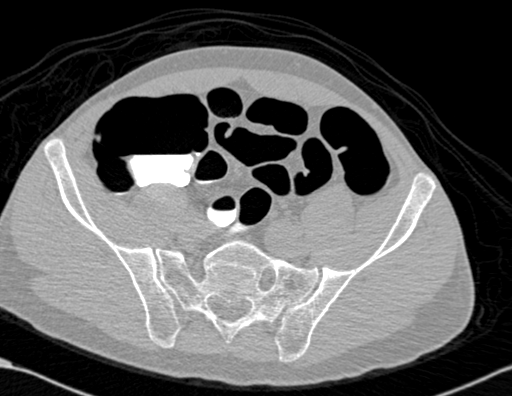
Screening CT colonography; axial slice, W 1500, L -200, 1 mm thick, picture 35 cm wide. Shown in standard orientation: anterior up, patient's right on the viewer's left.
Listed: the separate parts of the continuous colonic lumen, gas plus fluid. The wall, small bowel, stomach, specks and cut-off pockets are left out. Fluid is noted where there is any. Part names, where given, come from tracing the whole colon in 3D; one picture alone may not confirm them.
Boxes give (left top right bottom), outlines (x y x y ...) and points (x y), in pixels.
Position: supine (lying on the back), as the fluid layers on the posterior side.
The slice lies about 6 cm below the top of the iliac crests. The open lumen of the colon shows in 2 places.
Cecum, on the patient's right, at (93 94 207 191): 4.9 cm wide, fluid fills about 20%, tagged (1400 HU), up to 24 mm deep, fluid at (132 152 192 186). Sigmoid colon near the descending colon, on the patient's left, at outline (336 107 347 108 357 114 378 139 388 173 384 183 371 193 358 193 347 184 346 172 338 155 348 147 341 145 334 148 321 133 324 113): 2.9 cm wide.